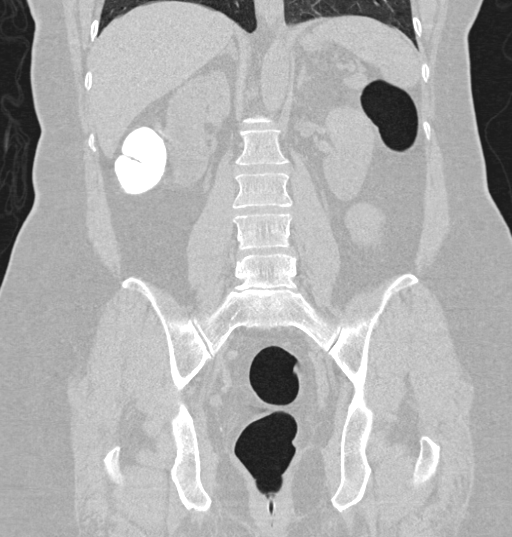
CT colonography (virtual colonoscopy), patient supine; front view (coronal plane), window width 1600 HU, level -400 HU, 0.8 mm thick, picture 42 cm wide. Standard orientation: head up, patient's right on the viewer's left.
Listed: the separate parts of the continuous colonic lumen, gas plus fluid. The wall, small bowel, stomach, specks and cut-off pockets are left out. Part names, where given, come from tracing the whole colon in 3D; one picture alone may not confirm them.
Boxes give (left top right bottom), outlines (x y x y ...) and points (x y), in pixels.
4 separate pieces of colon lumen.
| Part | Side | Place | Width | Content |
| --- | --- | --- | --- | --- |
| right colic (hepatic) flexure running into the ascending colon | on the patient's right | (115 127 166 193) | 3.7 cm | filled with fluid, tagged bright, near 1040 HU |
| rectum | near the midline | (235 412 296 492) | 4.4 cm | no fluid |
| rectosigmoid region | near the midline | (250 347 297 403) | 3.5 cm | gas only |
| descending colon | on the patient's left | (361 81 417 150) | 3.6 cm | filled with gas |